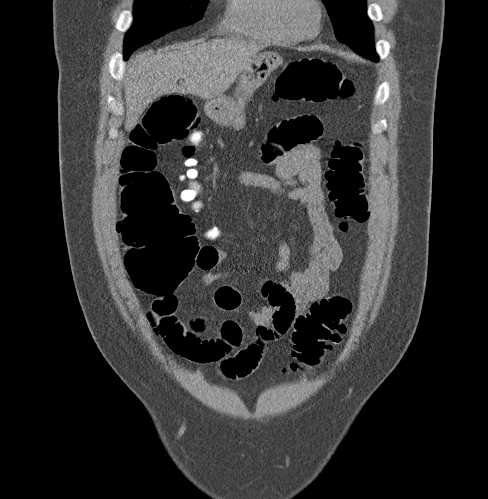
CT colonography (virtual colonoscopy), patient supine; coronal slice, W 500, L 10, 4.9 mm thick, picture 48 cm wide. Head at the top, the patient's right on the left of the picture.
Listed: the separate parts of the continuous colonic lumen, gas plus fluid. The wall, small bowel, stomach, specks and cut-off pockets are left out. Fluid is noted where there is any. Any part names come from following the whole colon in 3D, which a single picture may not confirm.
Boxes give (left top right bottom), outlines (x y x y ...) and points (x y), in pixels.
The open lumen of the colon shows in 13 places.
| Part | Side | Place | Width | Content |
| --- | --- | --- | --- | --- |
| cecum near the ascending colon | on the patient's right | (117 173 198 292) | 4.8 cm | gas |
| ascending colon | on the patient's right | (120 173 141 183) | 0.8 cm | gas |
| ascending colon near the hepatic flexure | on the patient's right | (121 147 155 169) | 2.1 cm | gas |
| ascending colon near the hepatic flexure | on the patient's right | outline (138 126 143 130 147 137 150 138 155 144 154 147 143 146 135 142 131 138 132 132) | 1.3 cm | gas |
| hepatic flexure | on the patient's right | (143 96 194 142) | 3.7 cm | gas |
| transverse colon | on the patient's right | (181 170 196 178) | 0.7 cm | filled with fluid, contrast-tagged, about 530 HU |
| transverse colon | on the patient's right | (181 190 195 199) | 0.9 cm | fluid-filled, almost no gas, tagged bright, near 550 HU |
| transverse colon near the hepatic flexure | on the patient's right | (183 147 193 156) | 0.9 cm | gas |
| left colic (splenic) flexure running into the transverse colon | on the patient's left | (273 60 341 100) | 3.1 cm | gas |
| sigmoid colon near the descending colon | on the patient's left | outline (332 299 341 302 344 299 350 303 350 309 347 310 345 306 344 314 338 321 329 319 335 327 344 326 345 331 341 332 336 327 331 328 321 321 319 325 331 336 337 335 340 340 316 337 315 340 322 343 324 347 314 358 316 362 308 363 298 355 293 355 304 353 294 347 297 342 293 341 293 333 298 331 295 326 300 316 307 320 308 315 312 315 311 307 313 305 320 306 322 300 328 304) | 2.1 cm | gas |
| descending colon | on the patient's left | outline (350 147 357 148 361 154 361 158 355 158 354 161 360 167 357 173 361 176 363 185 354 189 356 191 363 190 356 192 355 195 364 197 366 208 355 211 353 214 339 216 336 211 339 208 336 205 339 198 331 199 332 190 327 185 330 181 325 175 337 170 329 165 330 161 342 159 341 156 333 156 333 153 339 148) | 2.6 cm | gas |
| left colic (splenic) flexure | on the patient's left | (341 81 352 96) | 1.0 cm | gas |
| descending colon | on the patient's left | (356 213 367 221) | 0.7 cm | gas |